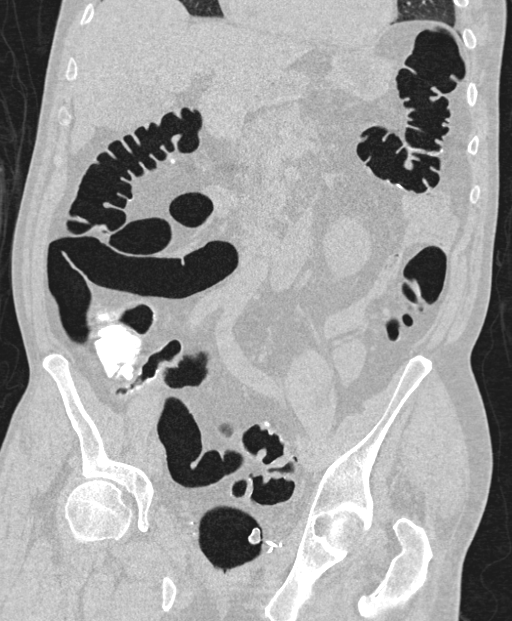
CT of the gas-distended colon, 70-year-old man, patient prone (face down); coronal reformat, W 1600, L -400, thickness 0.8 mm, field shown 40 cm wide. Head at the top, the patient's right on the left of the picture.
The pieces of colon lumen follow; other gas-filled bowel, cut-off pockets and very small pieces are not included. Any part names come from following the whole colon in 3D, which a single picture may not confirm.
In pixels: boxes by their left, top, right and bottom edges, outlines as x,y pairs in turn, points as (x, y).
12 separate pieces of colon lumen.
1. Transverse colon running into the right colic (hepatic) flexure, on the patient's right: outline (185,108,199,114,196,148,180,151,183,135,175,133,169,138,172,151,164,143,158,147,163,159,148,154,155,167,139,160,140,174,128,168,130,179,119,176,130,185,131,197,117,192,125,199,123,207,101,204,124,213,116,229,104,222,81,233,68,229,68,221,91,223,70,210,99,155,116,160,109,149,116,140,132,154,125,136,140,147,138,128,159,127,169,113,181,120); 2.8 cm wide; gas only.
2. Cecum, on the patient's right: (l=95, t=325, r=141, b=376); 2.9 cm wide; filled with fluid, tagged bright, near 2360 HU.
3. Sigmoid colon, on the patient's right: outline (172,398,186,408,199,431,200,451,189,467,193,470,205,453,215,451,222,461,230,452,238,454,240,463,235,469,206,485,185,486,174,480,168,466,166,448,158,433,158,423,166,402); 3.0 cm wide; gas only.
4. Rectum: (l=200, t=508, r=261, b=571); 3.7 cm wide; gas-filled; some tagged residue lies along the wall.
5. Sigmoid colon, near the midline: (l=233, t=481, r=245, b=495); 0.9 cm wide; filled with gas.
6. Sigmoid colon, near the midline: outline (254,425,257,425,261,431,266,430,269,436,274,434,282,446,282,454,268,463,263,461,267,455,267,449,265,447,262,447,253,453,248,450,243,442,244,434); 1.7 cm wide; gas-filled, no fluid.
7. Sigmoid colon, near the midline: (l=251, t=475, r=293, b=504); 1.7 cm wide; gas-filled, no fluid.
8. Transverse colon, on the patient's left: outline (372,127,386,131,381,136,382,142,390,134,400,140,401,145,394,153,405,150,406,157,402,166,406,170,411,171,414,168,413,160,421,160,416,154,437,158,438,169,432,165,428,167,438,176,434,186,430,186,423,176,421,181,426,189,416,192,406,189,401,181,393,182,388,177,382,178,375,174,367,165,372,156,369,155,363,160,357,152,358,144,369,136,362,135,363,132); 2.2 cm wide; no fluid.
9. Sigmoid colon, on the patient's left: (l=387, t=321, r=397, b=339); 0.9 cm wide; filled with gas.
10. Left colic (splenic) flexure running into the transverse colon, on the patient's left: outline (426,30,444,30,457,46,464,68,461,78,453,73,448,76,455,83,451,90,442,92,435,85,429,88,436,94,429,95,428,99,434,102,444,97,449,114,440,124,447,131,441,139,433,139,439,151,429,153,411,148,406,139,407,128,418,132,421,128,408,123,414,120,409,115,416,109,404,105,411,99,400,96,396,79,402,69,417,74,405,63,413,53,417,36); 3.6 cm wide; almost all gas.
11. Sigmoid colon, on the patient's left: (l=403, t=285, r=414, b=301); 0.5 cm wide; gas only.
12. Sigmoid colon, on the patient's left: outline (427,247,438,248,445,256,442,286,436,298,431,302,422,296,418,281,415,278,408,278,404,275,405,267,409,261); 2.6 cm wide; no fluid.